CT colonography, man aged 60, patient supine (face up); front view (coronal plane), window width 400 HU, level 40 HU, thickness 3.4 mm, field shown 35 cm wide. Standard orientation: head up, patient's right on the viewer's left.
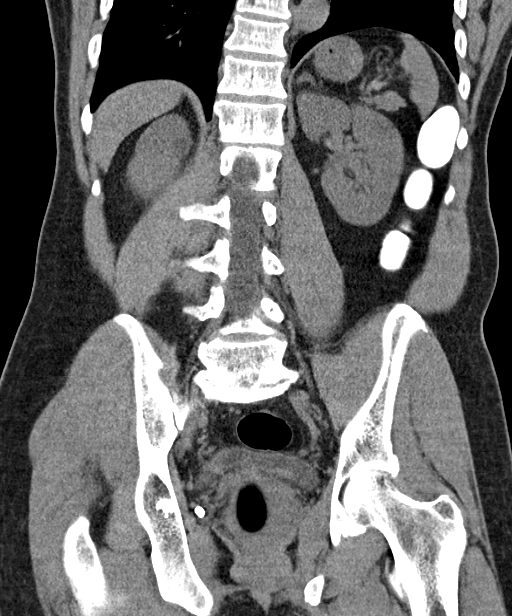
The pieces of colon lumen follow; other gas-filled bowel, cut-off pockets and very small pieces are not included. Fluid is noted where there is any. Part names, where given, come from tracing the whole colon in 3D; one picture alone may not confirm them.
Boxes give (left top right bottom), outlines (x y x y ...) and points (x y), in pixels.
The open lumen of the colon shows in 5 places.
| Part | Side | Place | Width | Content |
| --- | --- | --- | --- | --- |
| rectosigmoid region | near the midline | (239 415 289 448) | 2.2 cm | gas |
| rectum | near the midline | (242 499 259 521) | 0.8 cm | gas |
| descending colon | on the patient's left | (381 231 408 270) | 1.7 cm | filled with fluid, tagged (890 HU) |
| descending colon | on the patient's left | (406 171 430 207) | 1.5 cm | fluid-filled, almost no gas, tagged (1040 HU) |
| descending colon | on the patient's left | (418 107 458 166) | 2.5 cm | filled with fluid, contrast-tagged, about 1030 HU |